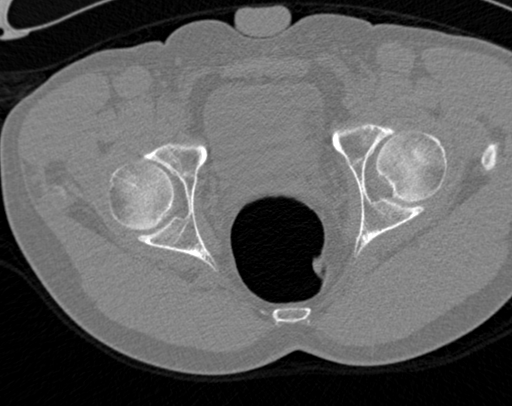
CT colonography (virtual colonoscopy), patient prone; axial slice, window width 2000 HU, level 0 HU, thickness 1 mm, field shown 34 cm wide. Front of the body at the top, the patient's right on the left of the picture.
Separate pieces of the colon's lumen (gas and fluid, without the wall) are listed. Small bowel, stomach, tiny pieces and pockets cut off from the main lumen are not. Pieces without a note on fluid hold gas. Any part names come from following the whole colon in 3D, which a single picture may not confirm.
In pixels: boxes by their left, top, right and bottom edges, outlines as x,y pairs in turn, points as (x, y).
The slice lies about 14 cm below the iliac crests. One piece of colon lumen.
Rectum, near the midline, at (l=231, t=197, r=323, b=302): 5.6 cm wide.